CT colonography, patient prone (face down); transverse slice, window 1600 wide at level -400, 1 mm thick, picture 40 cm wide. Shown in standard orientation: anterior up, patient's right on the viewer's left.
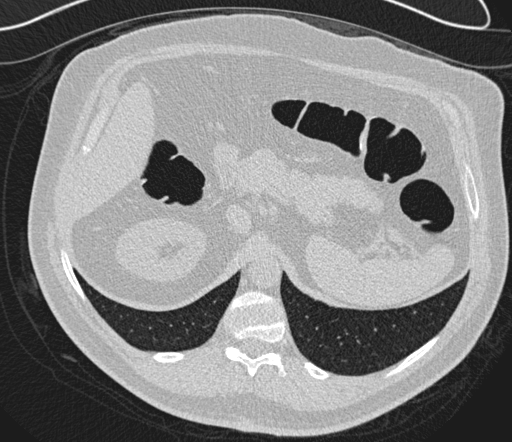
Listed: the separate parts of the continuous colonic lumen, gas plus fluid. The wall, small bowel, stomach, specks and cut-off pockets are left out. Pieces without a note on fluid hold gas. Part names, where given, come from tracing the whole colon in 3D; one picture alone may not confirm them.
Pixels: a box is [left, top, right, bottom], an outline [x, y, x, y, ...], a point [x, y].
Height: about 16 cm above the top of the iliac crests. The open lumen of the colon shows in 5 places.
Right colic (hepatic) flexure, on the patient's right, at [143, 141, 204, 204]: 3.1 cm wide. Transverse colon, on the patient's left, at outline [288, 100, 303, 101, 305, 103, 300, 110, 292, 127, 281, 123, 272, 112, 274, 104]: 1.8 cm wide. Transverse colon, on the patient's left, at outline [314, 102, 337, 107, 343, 111, 344, 116, 349, 111, 353, 111, 364, 118, 365, 121, 358, 136, 358, 154, 353, 154, 333, 142, 305, 135, 298, 130, 309, 105]: 2.7 cm wide. Transverse colon, on the patient's left, at [365, 118, 425, 182]: 3.1 cm wide. Descending colon, on the patient's left, at [400, 180, 453, 231]: 3.0 cm wide.